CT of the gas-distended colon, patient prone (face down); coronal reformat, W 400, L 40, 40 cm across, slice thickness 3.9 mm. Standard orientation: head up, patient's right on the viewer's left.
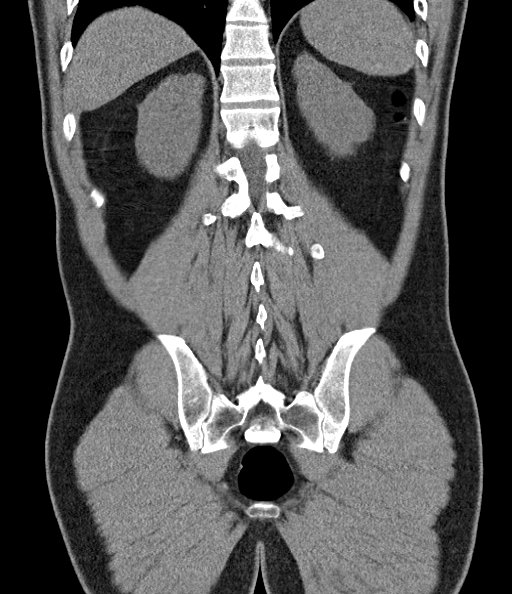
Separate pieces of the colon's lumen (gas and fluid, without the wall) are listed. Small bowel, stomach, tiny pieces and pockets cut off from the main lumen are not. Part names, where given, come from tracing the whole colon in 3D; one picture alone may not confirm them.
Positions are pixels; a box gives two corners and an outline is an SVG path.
Colon lumen: one piece.
1. Rectum near the sigmoid colon, near the midline: x1=240 y1=450 x2=290 y2=498; 3.5 cm wide; gas only.